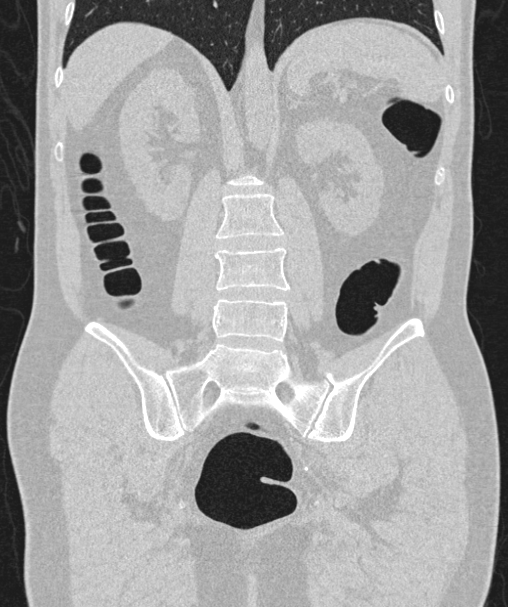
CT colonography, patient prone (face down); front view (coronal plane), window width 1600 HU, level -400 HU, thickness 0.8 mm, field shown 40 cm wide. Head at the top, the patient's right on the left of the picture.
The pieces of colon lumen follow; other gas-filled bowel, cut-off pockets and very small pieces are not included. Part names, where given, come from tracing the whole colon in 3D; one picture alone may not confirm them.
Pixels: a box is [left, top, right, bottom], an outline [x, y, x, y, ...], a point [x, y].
Colon lumen: 10 pieces.
Ascending colon near the hepatic flexure, on the patient's right, at [80, 154, 100, 173]: 1.4 cm wide, filled with gas. Ascending colon, on the patient's right, at [83, 179, 101, 191]: 1.1 cm wide, gas only. Ascending colon, on the patient's right, at [83, 197, 109, 209]: 1.1 cm wide, no fluid. Ascending colon, on the patient's right, at [86, 212, 114, 222]: 0.7 cm wide, gas only. Ascending colon, on the patient's right, at [88, 223, 123, 242]: 1.4 cm wide, gas only. Ascending colon, on the patient's right, at [94, 242, 131, 269]: 1.6 cm wide, filled with gas. Upper cecum or lowest ascending colon, on the patient's right, at [104, 268, 140, 295]: 2.0 cm wide, gas only. Rectum, across the midline, at [195, 433, 296, 528]: 4.9 cm wide, filled with gas. Descending colon, on the patient's left, at outline [380, 260, 398, 267, 394, 287, 383, 304, 373, 302, 372, 308, 376, 311, 373, 316, 376, 318, 371, 326, 361, 333, 344, 332, 339, 327, 336, 316, 344, 281, 365, 264, 371, 261, 380, 264]: 3.0 cm wide, no fluid. Descending colon, on the patient's left, at outline [401, 100, 422, 106, 425, 110, 436, 114, 440, 120, 434, 141, 423, 156, 416, 156, 420, 150, 409, 149, 383, 123, 383, 114, 386, 110]: 3.2 cm wide, gas-filled, no fluid.